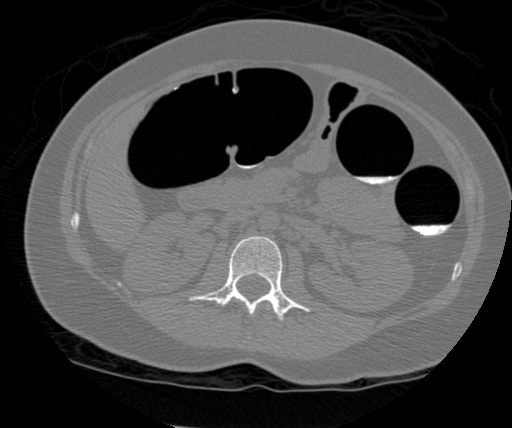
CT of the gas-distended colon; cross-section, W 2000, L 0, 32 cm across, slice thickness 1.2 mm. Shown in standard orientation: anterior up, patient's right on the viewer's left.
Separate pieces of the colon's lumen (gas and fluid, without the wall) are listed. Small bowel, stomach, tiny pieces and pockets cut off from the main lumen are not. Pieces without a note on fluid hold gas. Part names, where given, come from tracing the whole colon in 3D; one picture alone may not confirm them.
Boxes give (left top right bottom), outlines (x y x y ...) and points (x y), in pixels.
Patient supine: fluid settles along the back wall.
Level: about 8 cm above the iliac crests. 3 separate pieces of colon lumen.
1. Right colic (hepatic) flexure running into the ascending colon, across the midline: (128 68 312 187); 5.5 cm wide; gas-filled; some tagged residue lies along the wall.
2. Transverse colon, on the patient's left: (336 105 412 183); 4.6 cm wide; fluid fills about 5%, tagged bright, near 790 HU, up to 6 mm deep, fluid at (355 175 396 183).
3. Descending colon, on the patient's left: (395 166 458 235); 3.9 cm wide; 10% of it is fluid, tagged bright, near 1230 HU, up to 8 mm deep, fluid at (410 223 450 235).
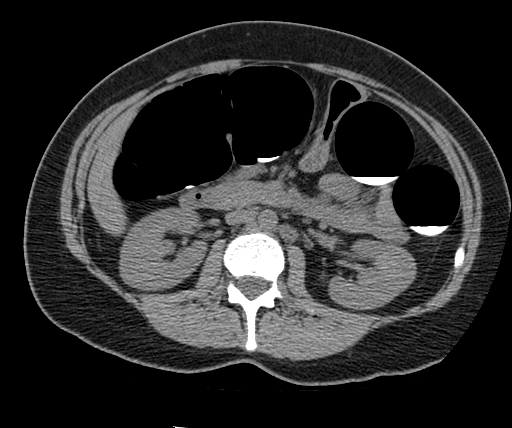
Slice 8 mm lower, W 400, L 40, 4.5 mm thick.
4 separate pieces of colon lumen.
1. Ascending colon, on the patient's right: outline (121 158 123 158 150 186 155 192 153 195 132 197 121 192 116 181 116 167); 1.5 cm wide.
2. Stretch from the transverse colon to the ascending colon, across the midline: (124 68 309 191); 5.4 cm wide; a little fluid, tagged bright, near 960 HU, up to 4 mm deep, fluid at (258 156 274 161).
3. Transverse colon, on the patient's left: (336 103 412 184); 4.6 cm wide; fluid fills about 5%, tagged bright, near 940 HU, up to 6 mm deep, fluid at (352 175 395 184).
4. Descending colon, on the patient's left: (394 167 457 233); 3.9 cm wide; 10% of it is fluid, tagged bright, near 1020 HU, up to 6 mm deep, fluid at (409 224 447 233).
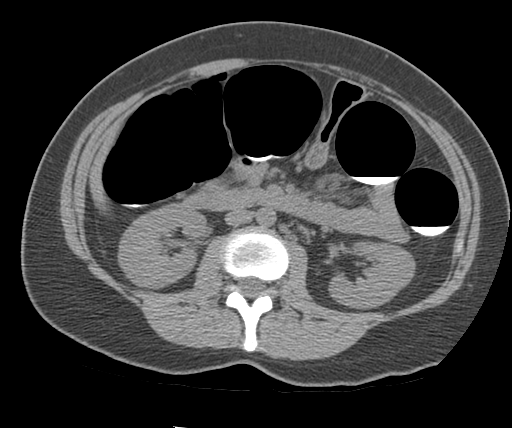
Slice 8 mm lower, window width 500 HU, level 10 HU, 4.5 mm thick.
Colon lumen: 4 pieces.
1. Right colic (hepatic) flexure running into the ascending colon, on the patient's right: (104 81 230 202); 5.0 cm wide.
2. Transverse colon near the right colic (hepatic) flexure, near the midline: (225 66 320 161); 5.4 cm wide; under 5% fluid, contrast-tagged, about 480 HU, fluid at (247 154 273 161).
3. Transverse colon, on the patient's left: (336 102 413 184); 4.7 cm wide; about 5% fluid, tagged (870 HU), up to 6 mm deep, fluid at (352 175 395 184).
4. Descending colon, on the patient's left: (396 170 456 234); 3.6 cm wide; fluid fills about 10%, tagged (730 HU), up to 7 mm deep, fluid at (410 224 449 234).